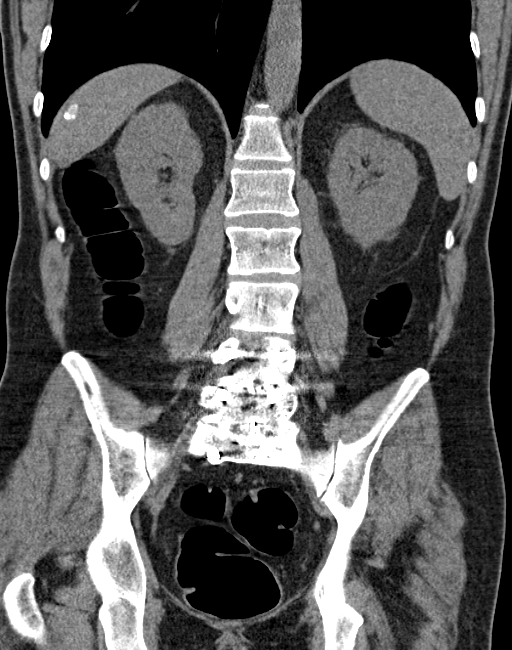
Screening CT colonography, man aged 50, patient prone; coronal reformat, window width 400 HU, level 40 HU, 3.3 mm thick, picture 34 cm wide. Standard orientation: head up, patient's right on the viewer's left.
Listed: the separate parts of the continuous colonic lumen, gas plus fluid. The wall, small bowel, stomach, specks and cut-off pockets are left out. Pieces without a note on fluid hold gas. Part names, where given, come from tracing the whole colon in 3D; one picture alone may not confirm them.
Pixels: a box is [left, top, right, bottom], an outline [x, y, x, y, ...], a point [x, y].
8 separate pieces of colon lumen.
1. Hepatic flexure running into the ascending colon, on the patient's right: outline [68, 170, 86, 171, 101, 177, 111, 188, 114, 203, 95, 209, 116, 210, 126, 222, 126, 226, 85, 233, 74, 208, 67, 201, 64, 180]; 2.5 cm wide.
2. Ascending colon near the hepatic flexure, on the patient's right: [89, 232, 141, 277]; 2.7 cm wide.
3. Ascending colon, on the patient's right: [106, 298, 140, 331]; 2.1 cm wide.
4. Ascending colon, on the patient's right: [108, 283, 134, 292]; 0.6 cm wide.
5. Rectum: [179, 530, 278, 616]; 3.9 cm wide.
6. Sigmoid colon, on the patient's right: [183, 487, 223, 517]; 1.5 cm wide.
7. Rectosigmoid region, near the midline: [234, 490, 295, 553]; 2.3 cm wide.
8. Descending colon, on the patient's left: [367, 289, 406, 334]; 2.1 cm wide.